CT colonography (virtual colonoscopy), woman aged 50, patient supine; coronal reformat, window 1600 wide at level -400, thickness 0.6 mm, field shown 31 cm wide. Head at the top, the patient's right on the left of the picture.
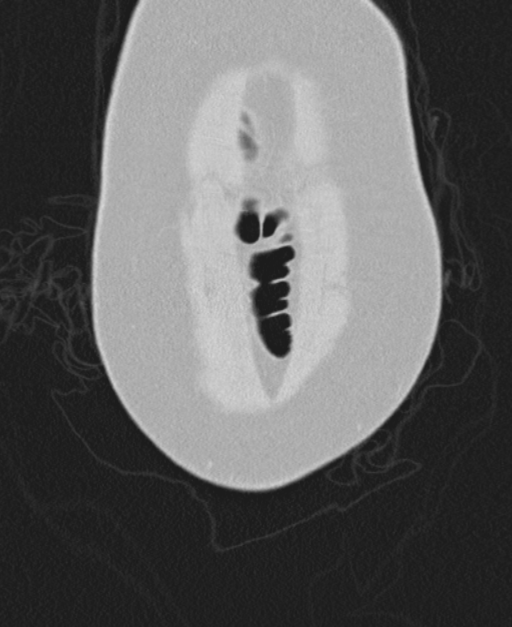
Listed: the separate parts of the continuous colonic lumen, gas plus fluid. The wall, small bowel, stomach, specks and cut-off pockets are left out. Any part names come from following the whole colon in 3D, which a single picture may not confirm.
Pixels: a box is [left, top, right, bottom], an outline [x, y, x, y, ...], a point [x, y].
Colon lumen: 3 pieces.
1. Loop of colon, near the midline: [238, 212, 258, 243]; 1.2 cm wide; no fluid.
2. Loop of colon, near the midline: outline [284, 246, 289, 246, 293, 252, 293, 256, 283, 265, 287, 273, 269, 283, 287, 284, 288, 291, 278, 299, 285, 300, 286, 305, 262, 317, 288, 315, 289, 325, 284, 328, 289, 335, 288, 350, 283, 355, 276, 355, 260, 333, 260, 318, 254, 295, 261, 283, 253, 275, 252, 263, 255, 255, 272, 252]; 1.7 cm wide; filled with gas.
3. Loop of colon, near the midline: [263, 216, 277, 236]; 0.8 cm wide; gas only.